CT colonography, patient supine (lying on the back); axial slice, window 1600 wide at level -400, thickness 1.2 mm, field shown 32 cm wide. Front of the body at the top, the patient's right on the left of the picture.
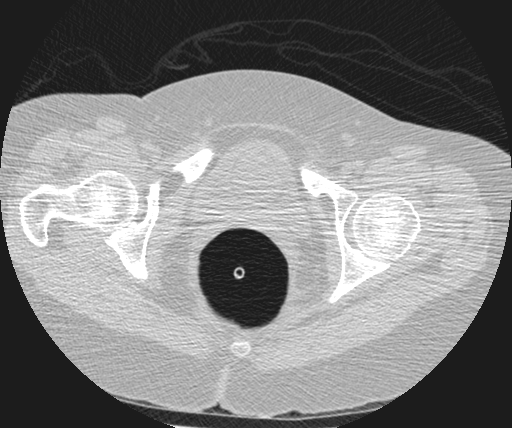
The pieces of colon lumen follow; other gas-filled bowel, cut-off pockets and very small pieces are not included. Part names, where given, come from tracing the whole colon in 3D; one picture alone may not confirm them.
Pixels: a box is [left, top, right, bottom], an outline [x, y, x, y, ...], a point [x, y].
Height: about 14 cm below the iliac crests. Colon lumen: one piece.
| Part | Side | Place | Width | Content |
| --- | --- | --- | --- | --- |
| rectum | near the midline | [199, 229, 287, 326] | 5.3 cm | no fluid |